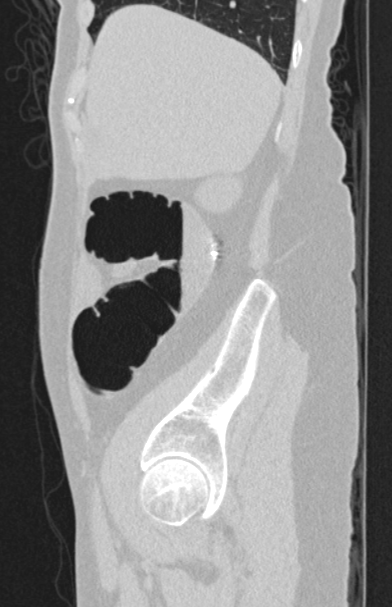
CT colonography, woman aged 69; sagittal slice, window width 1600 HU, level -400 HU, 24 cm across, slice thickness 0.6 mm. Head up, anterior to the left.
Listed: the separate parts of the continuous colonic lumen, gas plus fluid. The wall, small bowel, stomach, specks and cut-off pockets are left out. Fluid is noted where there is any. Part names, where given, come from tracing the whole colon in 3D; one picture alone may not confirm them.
Pixels: a box is [left, top, right, bottom], an outline [x, y, x, y, ...], a point [x, y].
Patient supine: fluid settles along the back wall.
The plane lies 8 cm right of the midline. Colon lumen: one piece.
1. Right colic (hepatic) flexure running into the ascending colon: outline [135, 191, 160, 195, 167, 207, 179, 200, 194, 207, 216, 239, 218, 256, 204, 296, 157, 336, 142, 363, 128, 366, 126, 384, 110, 390, 91, 386, 80, 372, 73, 347, 78, 316, 90, 307, 99, 318, 96, 304, 110, 300, 110, 289, 136, 280, 148, 286, 148, 275, 176, 263, 155, 250, 108, 262, 87, 249, 92, 202, 117, 192, 133, 198]; 3.8 cm wide; fluid fills about 20%, untagged (30 HU), fluid at [164, 200, 218, 319].